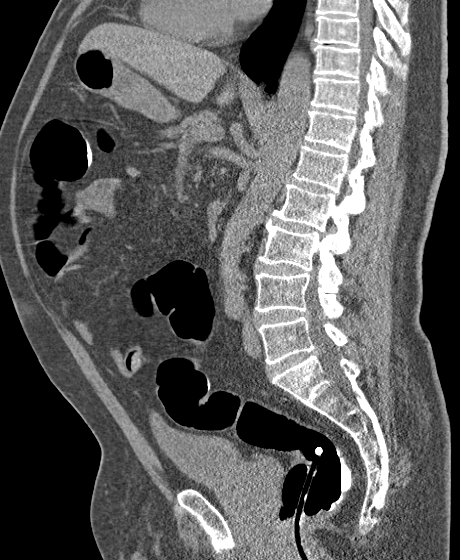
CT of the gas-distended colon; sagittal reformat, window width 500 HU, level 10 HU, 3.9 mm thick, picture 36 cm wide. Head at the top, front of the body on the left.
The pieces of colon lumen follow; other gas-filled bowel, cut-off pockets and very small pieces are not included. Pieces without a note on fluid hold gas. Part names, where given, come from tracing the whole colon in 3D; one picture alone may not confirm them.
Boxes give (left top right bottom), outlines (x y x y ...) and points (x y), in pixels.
The fluid lies against the back wall of the bowel, so the patient is supine.
The plane lies in the midline. Colon lumen: 7 pieces.
| Part | Place | Width | Content |
| --- | --- | --- | --- |
| transverse colon | (31 123 91 179) | 3.9 cm | a little fluid, contrast-tagged, about 1200 HU, up to 5 mm deep, fluid at (86 147 91 164) |
| sigmoid colon | outline (140 282 143 282 147 291 149 303 147 311 143 311 140 308 133 293 135 287) | 1.1 cm | gas |
| sigmoid colon | (149 261 212 338) | 3.2 cm | gas |
| sigmoid colon near the rectum | outline (177 359 188 362 194 372 204 377 206 390 196 400 197 410 200 411 215 393 227 393 238 401 232 421 219 428 200 428 194 424 180 423 167 411 159 395 162 384 158 376 164 362) | 3.1 cm | gas |
| rectum near the sigmoid colon | outline (247 403 321 435 331 443 336 457 341 458 350 473 350 484 342 492 341 500 330 503 335 506 321 507 311 514 305 511 313 480 320 471 323 447 316 445 311 459 301 447 283 449 244 439 237 427) | 2.8 cm | 5% of it is fluid, tagged (1480 HU), up to 11 mm deep, fluid at (337 460 350 500) |
| rectum | outline (299 465 304 466 305 469 295 506 292 509 293 512 290 514 286 514 283 518 281 518 281 509 285 507 283 500 284 485 286 483 285 481 290 471) | 1.2 cm | gas |
| colon | (296 478 308 545) | 0.3 cm | part gas, part fluid |